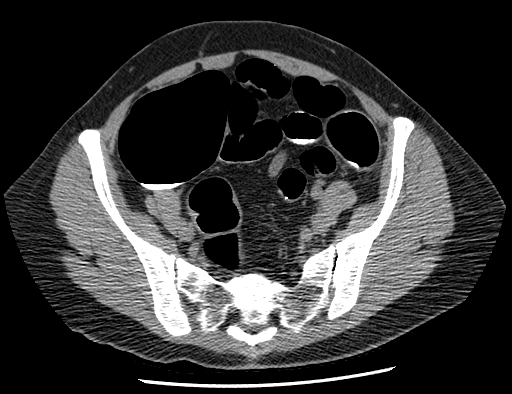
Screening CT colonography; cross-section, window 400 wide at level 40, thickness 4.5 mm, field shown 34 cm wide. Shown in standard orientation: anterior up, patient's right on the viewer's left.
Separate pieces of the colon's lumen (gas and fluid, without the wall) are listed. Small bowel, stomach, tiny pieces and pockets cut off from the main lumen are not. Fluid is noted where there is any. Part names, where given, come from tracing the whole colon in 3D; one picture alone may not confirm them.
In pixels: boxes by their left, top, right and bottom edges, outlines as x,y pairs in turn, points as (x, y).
Patient supine (lying on the back): fluid settles along the posterior wall.
The slice lies about 5 cm below the top of the iliac crests. 5 separate pieces of colon lumen.
| Part | Side | Place | Width | Content |
| --- | --- | --- | --- | --- |
| cecum near the ascending colon | on the patient's right | (l=120, t=72, r=227, b=188) | 6.0 cm | a little fluid, tagged (850 HU), up to 5 mm deep, fluid at (l=142, t=182, r=179, b=188) |
| sigmoid colon | on the patient's right | (l=190, t=179, r=237, b=231) | 1.9 cm | gas |
| sigmoid colon | near the midline | (l=207, t=236, r=235, b=264) | 1.6 cm | gas |
| cecum | near the midline | (l=230, t=87, r=253, b=131) | 1.5 cm | gas |
| sigmoid-descending junction | on the patient's left | (l=329, t=113, r=376, b=164) | 2.7 cm | gas |